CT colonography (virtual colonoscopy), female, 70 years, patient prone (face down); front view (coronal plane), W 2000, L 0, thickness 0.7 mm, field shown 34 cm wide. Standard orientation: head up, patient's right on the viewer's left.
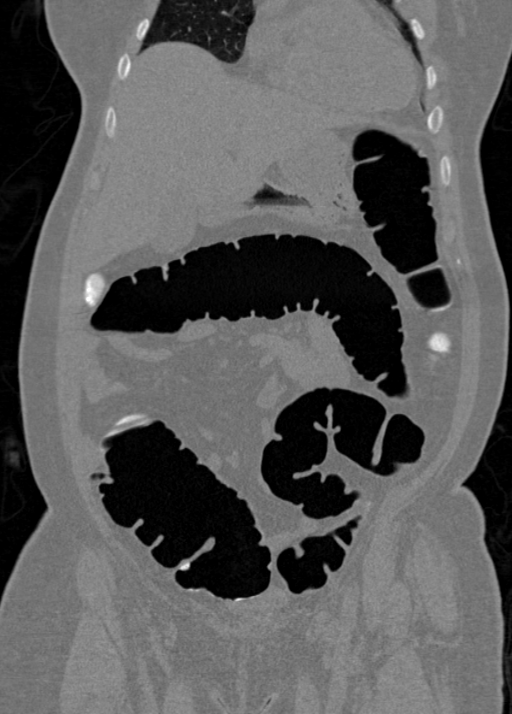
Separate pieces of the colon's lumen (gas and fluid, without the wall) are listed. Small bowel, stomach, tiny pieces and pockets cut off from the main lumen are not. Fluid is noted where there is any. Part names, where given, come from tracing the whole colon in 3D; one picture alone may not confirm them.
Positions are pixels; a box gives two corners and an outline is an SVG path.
Colon lumen: 9 pieces.
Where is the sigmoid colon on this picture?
Sigmoid colon near the descending colon, on the patient's left, outline M323 388L371 397L383 407L372 467L381 460L394 415L417 426L423 440L416 459L393 461L386 475L375 472L336 447L341 426L333 428L329 402L326 426L312 423L326 437L323 459L291 477L319 473L322 484L336 476L343 494L356 496L339 513L316 518L303 511V502L273 493L262 460L266 445L283 438L275 427L284 409Z, 2.9 cm wide; on the patient's left, outline M327 535L331 536L343 550L341 564L335 570H331L324 561L322 563L326 577L324 583L316 588L310 585L295 593L289 588L287 580L278 569L279 555L291 548L295 558L299 559L305 553L301 544L306 538Z, 2.0 cm wide; on the patient's left, x1=335 y1=520 x2=356 y2=543, 0.8 cm wide.
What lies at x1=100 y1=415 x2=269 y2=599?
Stretch from the ascending colon to the cecum, 5.3 cm wide, a little fluid, tagged (410 HU), fluid at x1=118 y1=415 x2=146 y2=428 and x1=179 y1=565 x2=190 y2=571.
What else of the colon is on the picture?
Transverse colon near the hepatic flexure, on the patient's right, x1=83 y1=275 x2=103 y2=304, 1.2 cm wide, fluid-filled, almost no gas, contrast-tagged, about 660 HU.
Transverse colon, across the midline, outline M264 235L335 243L367 262L365 275L375 273L387 285L395 300L390 308L399 314L402 393L389 395L379 387L388 371L373 379L358 372L355 356L333 328L341 315L317 312V296L309 310L297 301L295 310L283 305L275 318L257 316L253 308L237 319L211 318L205 311L173 331L99 329L91 323L118 279L129 277L136 284V272L160 267L166 282L169 262L184 265L194 250L221 242L238 250L242 238Z, 4.8 cm wide.
Transverse colon near the left colic (splenic) flexure, on the patient's left, x1=353 y1=130 x2=436 y2=272, 4.1 cm wide.
Transverse colon, on the patient's left, x1=408 y1=266 x2=451 y2=310, 2.2 cm wide, almost all gas.
Transverse colon, on the patient's left, x1=429 y1=334 x2=449 y2=351, 1.1 cm wide, fluid-filled, almost no gas, contrast-tagged, about 650 HU.